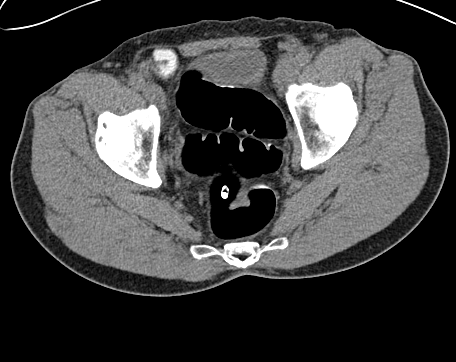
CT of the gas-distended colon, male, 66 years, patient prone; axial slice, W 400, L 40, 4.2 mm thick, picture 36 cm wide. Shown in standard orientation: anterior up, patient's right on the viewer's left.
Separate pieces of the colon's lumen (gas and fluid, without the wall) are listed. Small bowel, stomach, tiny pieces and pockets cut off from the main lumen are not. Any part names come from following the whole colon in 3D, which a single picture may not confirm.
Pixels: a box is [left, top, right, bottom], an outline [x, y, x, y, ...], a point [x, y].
Level: about 11 cm below the top of the iliac crests. The open lumen of the colon shows in 3 places.
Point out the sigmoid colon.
Across the midline, outline [188, 74, 221, 89, 249, 90, 259, 94, 278, 110, 283, 122, 282, 134, 256, 135, 255, 127, 250, 131, 246, 127, 235, 128, 231, 114, 226, 126, 221, 128, 191, 123, 178, 104, 183, 79], 3.4 cm wide, filled with gas; across the midline, outline [222, 135, 232, 135, 237, 140, 237, 150, 241, 154, 245, 152, 243, 141, 246, 139, 261, 143, 267, 152, 273, 147, 280, 155, 278, 165, 274, 169, 262, 170, 257, 174, 245, 172, 233, 158, 221, 157, 204, 172, 186, 167, 184, 158, 190, 139, 199, 136, 200, 142, 203, 143, 209, 136, 214, 136, 216, 144, 220, 145], 2.2 cm wide, no fluid.
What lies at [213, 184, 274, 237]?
Rectum, 2.1 cm wide, gas, with bright residue at its wall.
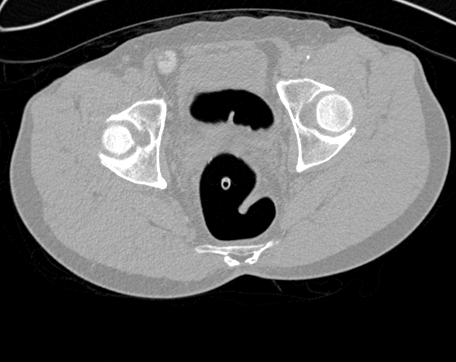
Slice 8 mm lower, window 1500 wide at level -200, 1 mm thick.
Colon lumen: 2 pieces.
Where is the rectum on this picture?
Near the midline, [200, 154, 274, 239], 3.8 cm wide, gas only.
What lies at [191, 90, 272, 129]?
Sigmoid colon, 2.3 cm wide, gas only.
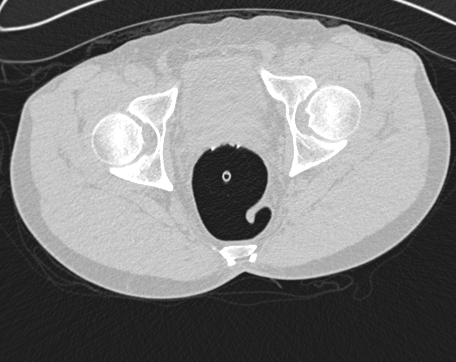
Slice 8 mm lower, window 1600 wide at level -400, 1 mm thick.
The open lumen of the colon shows in one place.
1. Rectum, near the midline: [192, 145, 270, 239]; 5.3 cm wide; filled with gas.